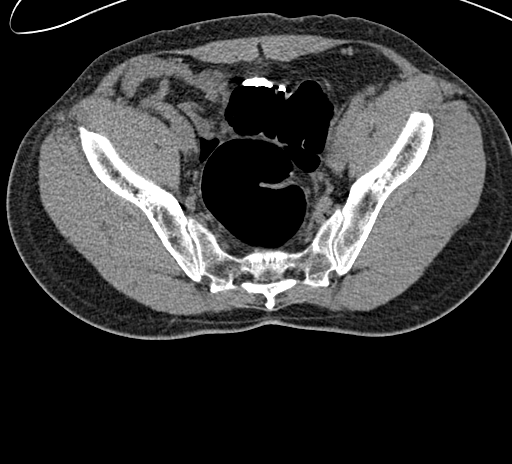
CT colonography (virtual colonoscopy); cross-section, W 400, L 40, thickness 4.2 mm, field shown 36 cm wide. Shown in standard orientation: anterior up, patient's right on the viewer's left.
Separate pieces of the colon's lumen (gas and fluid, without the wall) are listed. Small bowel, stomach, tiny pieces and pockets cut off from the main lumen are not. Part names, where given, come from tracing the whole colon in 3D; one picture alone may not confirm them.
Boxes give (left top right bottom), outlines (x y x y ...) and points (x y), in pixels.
Patient prone (lying on the front): fluid settles along the anterior wall.
The slice lies about 8 cm below the iliac crests. 2 separate pieces of colon lumen.
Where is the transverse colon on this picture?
Near the midline, outline (252 79 272 84 273 95 277 97 282 92 283 103 306 82 318 86 323 101 331 109 318 151 305 147 305 136 297 143 279 139 278 125 270 135 265 127 257 132 240 132 230 124 237 116 234 112 227 115 233 92 240 91 243 82), 3.1 cm wide, 5% of it is fluid, tagged (1980 HU), up to 8 mm deep, fluid at (243 79 272 89).
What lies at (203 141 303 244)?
Rectum near the sigmoid colon, 3.9 cm wide, no fluid.